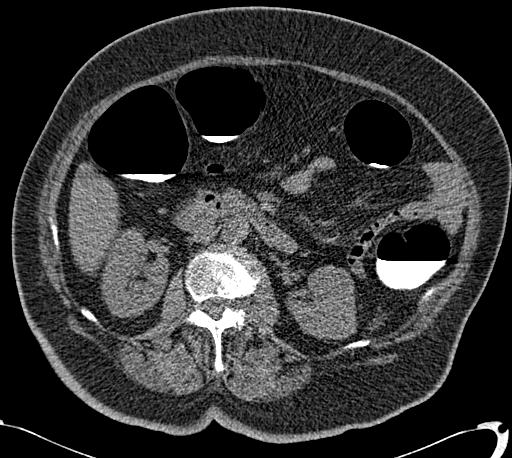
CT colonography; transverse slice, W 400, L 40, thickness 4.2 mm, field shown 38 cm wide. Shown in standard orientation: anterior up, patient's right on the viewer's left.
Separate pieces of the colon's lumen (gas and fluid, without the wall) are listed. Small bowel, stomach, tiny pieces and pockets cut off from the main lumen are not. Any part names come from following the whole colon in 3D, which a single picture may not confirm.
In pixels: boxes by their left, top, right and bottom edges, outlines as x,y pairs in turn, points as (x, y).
Patient supine (face up): fluid settles along the back wall.
Level: about 6 cm above the top of the iliac crests. 4 separate pieces of colon lumen.
| Part | Side | Place | Width | Content |
| --- | --- | --- | --- | --- |
| colonic loop | on the patient's right | (l=90, t=87, r=186, b=181) | 6.2 cm | fluid fills about 5%, contrast-tagged, about 1160 HU, up to 7 mm deep, fluid at (l=122, t=173, r=172, b=181) |
| colonic loop | near the midline | (l=177, t=68, r=258, b=141) | 4.8 cm | about 5% fluid, contrast-tagged, about 1490 HU, up to 5 mm deep, fluid at (l=204, t=135, r=235, b=141) |
| colonic loop | on the patient's left | (l=345, t=101, r=410, b=167) | 4.2 cm | a little fluid, contrast-tagged, about 710 HU, up to 4 mm deep, fluid at (l=369, t=162, r=384, b=167) |
| colonic loop | on the patient's left | (l=378, t=227, r=447, b=287) | 3.2 cm | about 45% fluid, tagged (890 HU), up to 23 mm deep, fluid at (l=378, t=257, r=444, b=287) |